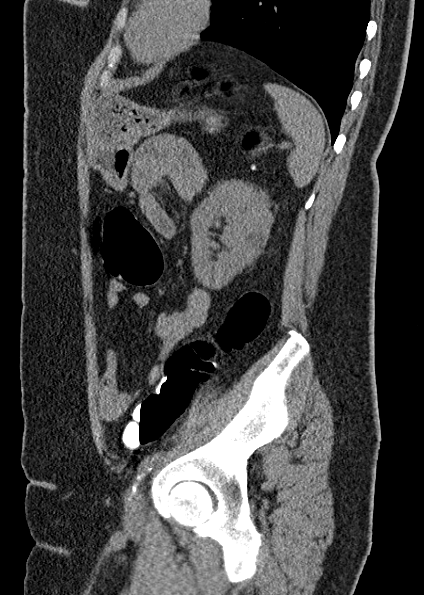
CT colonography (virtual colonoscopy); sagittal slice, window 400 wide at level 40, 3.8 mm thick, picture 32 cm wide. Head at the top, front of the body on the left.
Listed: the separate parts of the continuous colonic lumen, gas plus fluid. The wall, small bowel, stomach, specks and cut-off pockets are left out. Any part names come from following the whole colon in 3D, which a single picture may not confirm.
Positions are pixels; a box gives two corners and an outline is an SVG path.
Position: prone (lying on the front), as the fluid layers on the front side.
The plane lies 7 cm left of the midline. Colon lumen: 4 pieces.
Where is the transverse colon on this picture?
x1=104 y1=208 x2=162 y2=284, 3.5 cm wide, no fluid.
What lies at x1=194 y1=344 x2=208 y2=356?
Sigmoid-descending junction, 0.7 cm wide, gas-filled, no fluid.
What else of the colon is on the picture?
Sigmoid colon near the descending colon, outline M186 348L200 363L210 364L212 369L210 371L187 365L185 368L188 371L207 376L197 380L183 410L157 436L137 444L127 442L125 431L134 420L136 407L151 396L161 394L162 386L170 375L167 370L169 363Z, 2.6 cm wide, 15% of it is fluid, tagged bright, near 1100 HU, up to 13 mm deep, fluid at x1=125 y1=406 x2=141 y2=444.
Descending colon near the sigmoid colon, outline M249 294L259 295L266 303L267 312L264 322L255 335L248 339L237 338L235 340L241 345L238 348L233 344L222 342L220 335L227 324L230 312L238 302Z, 2.5 cm wide, no fluid.